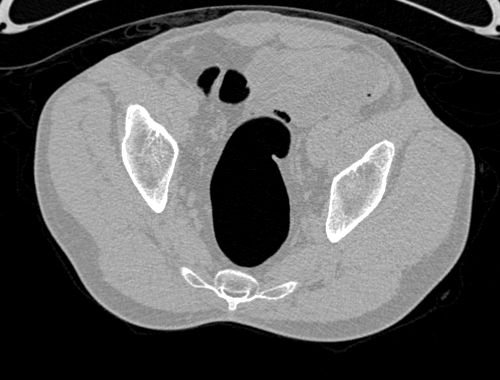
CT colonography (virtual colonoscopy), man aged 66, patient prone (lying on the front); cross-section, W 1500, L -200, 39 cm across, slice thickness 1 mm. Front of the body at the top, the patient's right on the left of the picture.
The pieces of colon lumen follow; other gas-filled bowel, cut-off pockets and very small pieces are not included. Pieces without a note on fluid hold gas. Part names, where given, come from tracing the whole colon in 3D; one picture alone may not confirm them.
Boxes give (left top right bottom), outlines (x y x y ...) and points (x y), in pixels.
Level: about 11 cm below the iliac crests. The open lumen of the colon shows in 3 places.
1. Loop of colon, on the patient's right: outline (210 68 217 68 218 73 213 79 209 87 209 90 206 93 204 89 198 84 198 80 203 72); 1.1 cm wide.
2. Loop of colon, near the midline: (210 118 289 266); 5.9 cm wide.
3. Loop of colon, near the midline: (220 70 248 102); 1.9 cm wide.